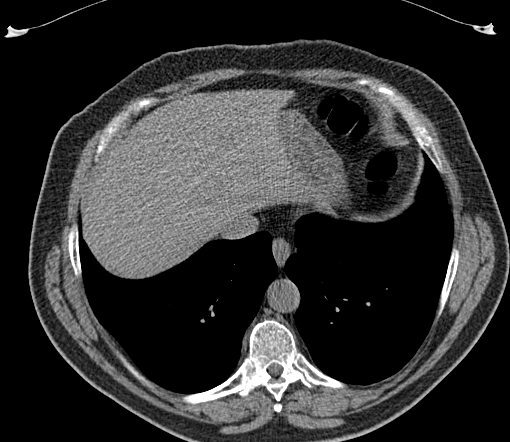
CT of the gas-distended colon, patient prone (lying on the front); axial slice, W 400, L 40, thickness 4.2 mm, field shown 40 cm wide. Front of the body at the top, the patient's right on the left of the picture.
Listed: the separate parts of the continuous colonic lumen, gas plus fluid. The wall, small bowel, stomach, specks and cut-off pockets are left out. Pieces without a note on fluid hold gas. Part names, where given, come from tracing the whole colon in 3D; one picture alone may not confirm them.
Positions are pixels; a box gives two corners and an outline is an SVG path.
Height: about 22 cm above the top of the iliac crests. The open lumen of the colon shows in 2 places.
| Part | Side | Place | Width |
| --- | --- | --- | --- |
| transverse colon near the splenic flexure | on the patient's left | outline M341 98L353 104L359 111V114L348 129L339 131L330 125L329 117L334 111L339 99Z | 1.8 cm |
| splenic flexure | on the patient's left | x1=368 y1=157 x2=393 y2=178 | 1.5 cm |